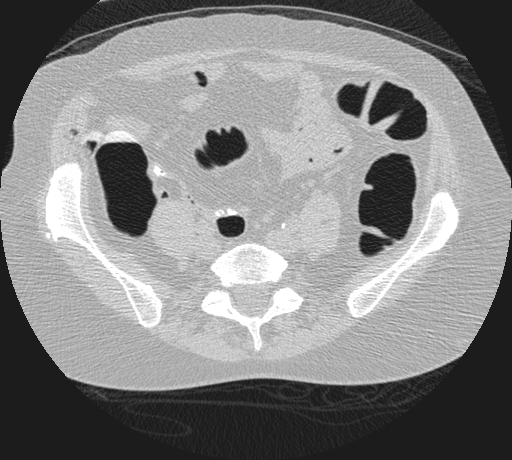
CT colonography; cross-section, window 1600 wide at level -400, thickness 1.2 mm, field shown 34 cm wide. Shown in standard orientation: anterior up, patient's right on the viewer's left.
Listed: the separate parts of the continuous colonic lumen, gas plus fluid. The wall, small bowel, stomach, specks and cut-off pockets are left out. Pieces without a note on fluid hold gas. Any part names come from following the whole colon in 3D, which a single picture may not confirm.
Boxes give (left top right bottom), outlines (x y x y ...) and points (x y), in pixels.
Position: prone, as the fluid layers on the front side.
Level: about 2 cm below the top of the iliac crests. 6 separate pieces of colon lumen.
1. Cecum, on the patient's right: outline (115 130 126 131 138 140 146 159 145 175 150 181 155 203 140 234 132 235 119 229 110 218 96 158 101 145 98 140 92 149 86 139 87 135 96 134 98 138); 3.1 cm wide; about 10% fluid, tagged (280 HU), up to 11 mm deep, fluid at (86 130 139 146).
2. Sigmoid colon, near the midline: outline (232 128 242 134 245 143 243 152 238 157 229 159 225 164 218 164 213 161 208 163 210 165 205 166 201 163 196 154 198 150 204 154 206 153 205 149 208 146 207 133 213 131 220 136 222 129 229 134); 1.8 cm wide.
3. Sigmoid-descending junction, on the patient's left: (338 85 367 115); 1.5 cm wide.
4. Descending colon, on the patient's left: (359 154 414 238); 3.0 cm wide.
5. Descending colon, on the patient's left: outline (364 233 371 234 381 239 388 239 386 240 390 241 391 243 382 244 380 246 382 248 372 254 363 253 361 250 362 248 360 242 361 236); 1.3 cm wide.
6. Sigmoid-descending junction, on the patient's left: outline (386 82 409 91 412 99 423 107 425 128 420 135 401 139 394 138 390 132 386 132 397 121 402 109 373 123 369 122 372 104); 1.8 cm wide.